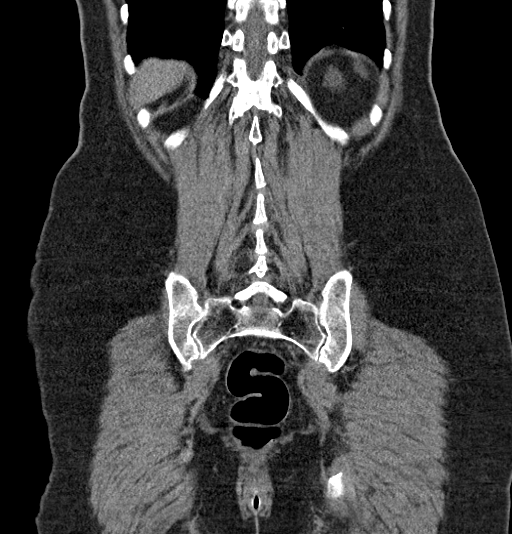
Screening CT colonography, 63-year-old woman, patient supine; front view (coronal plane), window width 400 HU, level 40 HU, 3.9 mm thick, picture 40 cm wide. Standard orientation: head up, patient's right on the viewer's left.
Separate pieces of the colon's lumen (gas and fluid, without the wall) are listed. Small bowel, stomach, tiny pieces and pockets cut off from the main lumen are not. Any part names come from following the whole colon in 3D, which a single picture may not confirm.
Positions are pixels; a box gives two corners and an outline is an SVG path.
2 separate pieces of colon lumen.
Rectum near the sigmoid colon, near the midline, at x1=228 y1=353 x2=287 y2=422: 2.2 cm wide, gas-filled, no fluid. Rectum, near the midline, at x1=235 y1=428 x2=275 y2=444: 1.1 cm wide, almost all gas.